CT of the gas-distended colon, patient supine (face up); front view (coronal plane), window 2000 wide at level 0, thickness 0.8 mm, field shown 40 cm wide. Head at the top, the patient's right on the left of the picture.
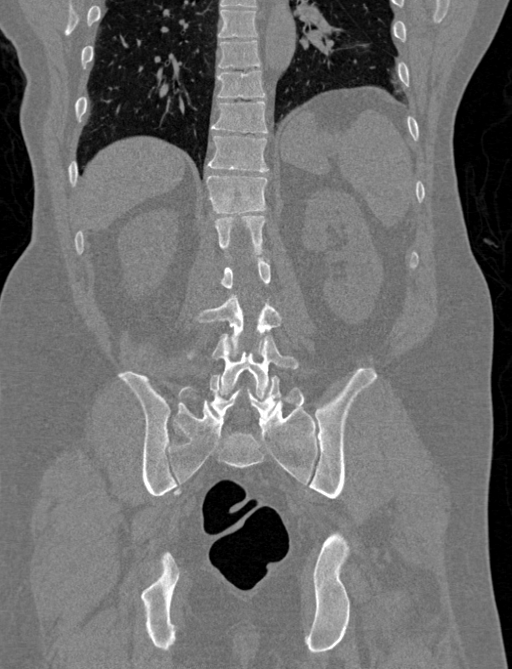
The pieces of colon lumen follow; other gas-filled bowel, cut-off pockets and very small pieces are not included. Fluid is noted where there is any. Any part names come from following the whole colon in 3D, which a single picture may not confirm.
Pixels: a box is [left, top, right, bottom], an outline [x, y, x, y, ...], a point [x, y].
The open lumen of the colon shows in 2 places.
Rectosigmoid region, near the midline, at outline [222, 480, 234, 483, 244, 492, 244, 497, 232, 504, 228, 508, 228, 513, 235, 513, 252, 500, 255, 501, 255, 505, 226, 528, 217, 533, 209, 533, 204, 527, 203, 504, 208, 492]: 2.1 cm wide. Rectum near the sigmoid colon, near the midline, at outline [263, 507, 274, 510, 279, 516, 287, 534, 287, 550, 278, 560, 266, 563, 265, 574, 250, 588, 242, 589, 212, 564, 210, 550, 216, 541, 242, 528, 245, 521]: 3.9 cm wide.